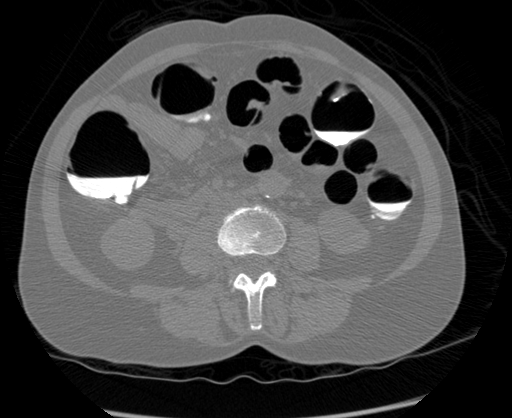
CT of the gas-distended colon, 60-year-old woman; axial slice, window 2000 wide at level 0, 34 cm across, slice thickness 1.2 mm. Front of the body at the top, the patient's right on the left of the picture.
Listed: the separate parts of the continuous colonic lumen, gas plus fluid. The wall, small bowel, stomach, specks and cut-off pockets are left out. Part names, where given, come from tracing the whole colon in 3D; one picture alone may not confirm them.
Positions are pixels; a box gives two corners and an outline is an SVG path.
Patient supine (lying on the back): fluid settles along the posterior wall.
Height: about 3 cm above the iliac crests. 4 separate pieces of colon lumen.
Ascending colon, on the patient's right, at x1=68 y1=111 x2=148 y2=203: 4.7 cm wide, fluid fills about 30%, contrast-tagged, about 1130 HU, up to 21 mm deep, fluid at x1=68 y1=172 x2=147 y2=203. Transverse colon, on the patient's right, at x1=152 y1=64 x2=213 y2=122: 3.1 cm wide, about 15% fluid, tagged bright, near 330 HU, up to 11 mm deep, fluid at x1=173 y1=106 x2=209 y2=122. Transverse colon, on the patient's left, at x1=312 y1=82 x2=373 y2=144: 2.8 cm wide, about 20% fluid, contrast-tagged, about 1570 HU, up to 11 mm deep, fluid at x1=316 y1=129 x2=366 y2=144. Descending colon, on the patient's left, at x1=368 y1=175 x2=411 y2=220: 2.5 cm wide, 40% of it is fluid, contrast-tagged, about 940 HU, up to 15 mm deep, fluid at x1=369 y1=199 x2=408 y2=220.
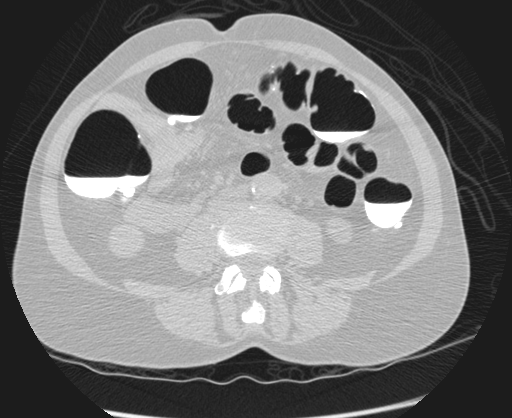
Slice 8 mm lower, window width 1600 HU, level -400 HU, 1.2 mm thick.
The open lumen of the colon shows in 5 places.
Ascending colon, on the patient's right, at x1=65 y1=110 x2=150 y2=198: 4.7 cm wide, about 25% fluid, tagged (1170 HU), up to 17 mm deep, fluid at x1=66 y1=173 x2=146 y2=198. Transverse colon, on the patient's right, at x1=146 y1=59 x2=211 y2=123: 3.5 cm wide, about 10% fluid, contrast-tagged, about 1070 HU, up to 7 mm deep, fluid at x1=166 y1=113 x2=199 y2=123. Transverse colon, on the patient's left, at outline M288 64L292 65L295 75H299L303 71L308 72V76L304 82L303 88L305 100L303 99L296 108L289 107L286 104L283 98L284 91L281 89V79H278V72L279 74Z: 1.4 cm wide, filled with gas. Transverse colon, on the patient's left, at x1=311 y1=69 x2=374 y2=141: 3.2 cm wide, 15% of it is fluid, tagged bright, near 2080 HU, up to 8 mm deep, fluid at x1=316 y1=130 x2=366 y2=141. Descending colon near the sigmoid colon, on the patient's left, at x1=365 y1=178 x2=410 y2=227: 2.7 cm wide, about 55% fluid, tagged bright, near 1240 HU, up to 19 mm deep, fluid at x1=365 y1=199 x2=410 y2=227.
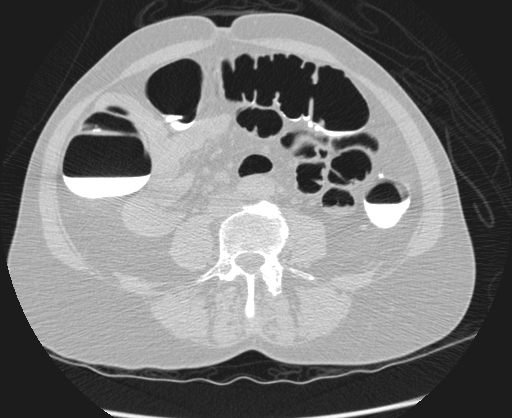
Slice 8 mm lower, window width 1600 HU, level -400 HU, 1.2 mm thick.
Colon lumen: 5 pieces.
Ascending colon, on the patient's right, at x1=63 y1=135 x2=150 y2=197: 4.1 cm wide, fluid fills about 35%, contrast-tagged, about 1120 HU, up to 16 mm deep, fluid at x1=64 y1=174 x2=148 y2=197. Ascending colon, on the patient's right, at outline M96 113H105L117 118H122L128 121L135 131H125L118 129L116 130L100 126L97 123L87 122V120Z: 0.9 cm wide, no fluid. Transverse colon, on the patient's right, at x1=147 y1=59 x2=200 y2=130: 3.3 cm wide, 10% of it is fluid, tagged bright, near 1180 HU, up to 11 mm deep, fluid at x1=165 y1=114 x2=192 y2=130. Transverse colon, on the patient's left, at outline M279 54L287 59L290 55L300 59L301 69L312 63L313 85L319 80L320 67L342 71L366 103V121L349 133L331 135L312 125V96L307 104L308 119L297 120L281 110L278 90L270 105L257 102L255 88L251 100L243 91L241 100L226 96L224 62L233 72L236 59L247 55L255 70L260 57L268 56L271 62Z: 3.4 cm wide, a little fluid, tagged bright, near 740 HU, fluid at x1=312 y1=121 x2=351 y2=135. Descending colon near the sigmoid colon, on the patient's left, at x1=365 y1=183 x2=408 y2=227: 2.4 cm wide, 65% of it is fluid, contrast-tagged, about 1240 HU, up to 18 mm deep, fluid at x1=365 y1=200 x2=408 y2=227.